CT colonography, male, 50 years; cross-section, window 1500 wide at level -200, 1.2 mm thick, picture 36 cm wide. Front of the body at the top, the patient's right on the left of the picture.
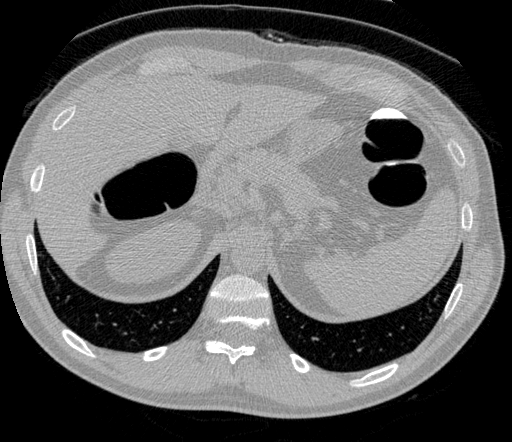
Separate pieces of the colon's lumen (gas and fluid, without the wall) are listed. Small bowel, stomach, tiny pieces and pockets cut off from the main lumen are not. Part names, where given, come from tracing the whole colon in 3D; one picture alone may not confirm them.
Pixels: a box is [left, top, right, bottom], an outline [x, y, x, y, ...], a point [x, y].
Patient prone (face down): fluid settles along the anterior wall.
Level: about 15 cm above the iliac crests. Colon lumen: 3 pieces.
| Part | Side | Place | Width | Content |
| --- | --- | --- | --- | --- |
| transverse colon running into the right colic (hepatic) flexure | on the patient's right | [102, 153, 196, 219] | 3.5 cm | no fluid |
| splenic flexure | on the patient's left | [362, 109, 422, 161] | 2.9 cm | about 15% fluid, tagged (1820 HU), up to 8 mm deep, fluid at [370, 109, 406, 120] |
| descending colon near the splenic flexure | on the patient's left | [369, 164, 425, 205] | 2.8 cm | no fluid |